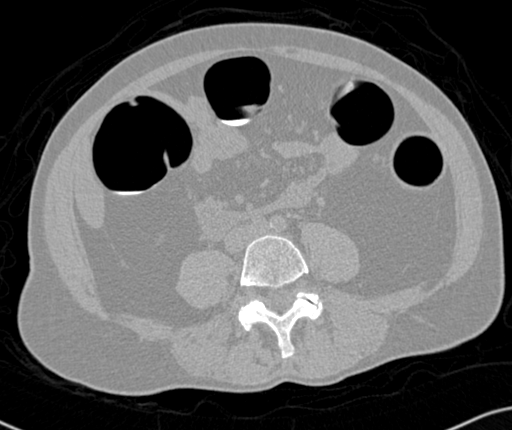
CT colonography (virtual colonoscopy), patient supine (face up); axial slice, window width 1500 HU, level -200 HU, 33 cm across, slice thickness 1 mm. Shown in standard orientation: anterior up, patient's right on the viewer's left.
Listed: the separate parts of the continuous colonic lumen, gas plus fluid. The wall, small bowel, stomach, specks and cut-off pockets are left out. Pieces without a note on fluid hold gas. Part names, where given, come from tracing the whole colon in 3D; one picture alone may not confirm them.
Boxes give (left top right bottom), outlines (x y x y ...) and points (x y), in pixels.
Level: at the top of the iliac crests. 4 separate pieces of colon lumen.
Loop of colon, on the patient's right, at (93 97 191 194): 4.5 cm wide, a little fluid, tagged bright, near 580 HU, up to 3 mm deep, fluid at (113 190 141 194). Loop of colon, near the midline, at (204 57 269 119): 3.2 cm wide, gas-filled; some tagged residue lies along the wall. Loop of colon, on the patient's left, at (331 82 393 144): 3.5 cm wide. Loop of colon, on the patient's left, at (394 137 441 185): 3.0 cm wide.
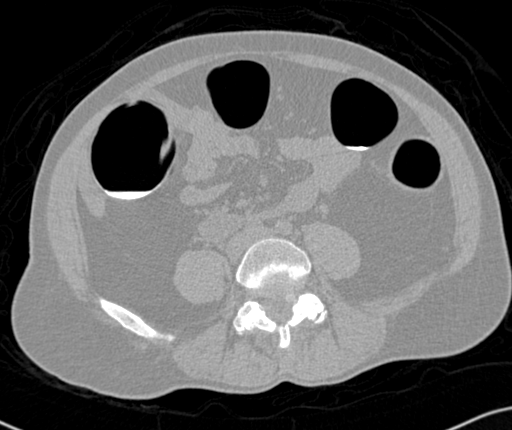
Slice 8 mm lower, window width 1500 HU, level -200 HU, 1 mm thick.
Colon lumen: 4 pieces.
Loop of colon, on the patient's right, at (92 101 174 198): 4.4 cm wide, 5% of it is fluid, contrast-tagged, about 990 HU, up to 6 mm deep, fluid at (105 189 150 198). Loop of colon, near the midline, at (207 61 268 127): 3.7 cm wide. Loop of colon, on the patient's left, at (331 79 397 145): 4.0 cm wide, gas, with bright residue at its wall. Loop of colon, on the patient's left, at (393 140 439 187): 2.9 cm wide.
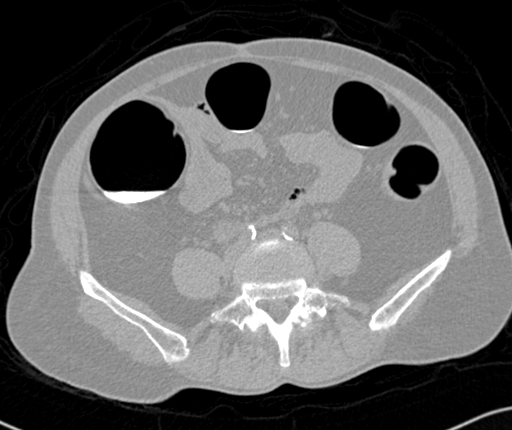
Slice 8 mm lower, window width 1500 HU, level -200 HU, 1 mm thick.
The open lumen of the colon shows in 4 places.
Loop of colon, on the patient's right, at (90 101 185 202): 5.6 cm wide, about 10% fluid, tagged (1110 HU), up to 9 mm deep, fluid at (104 189 163 202). Loop of colon, near the midline, at (206 63 269 129): 3.8 cm wide, gas, with bright residue at its wall. Loop of colon, on the patient's left, at (333 82 399 145): 3.5 cm wide. Loop of colon, on the patient's left, at (390 146 437 197): 2.5 cm wide.